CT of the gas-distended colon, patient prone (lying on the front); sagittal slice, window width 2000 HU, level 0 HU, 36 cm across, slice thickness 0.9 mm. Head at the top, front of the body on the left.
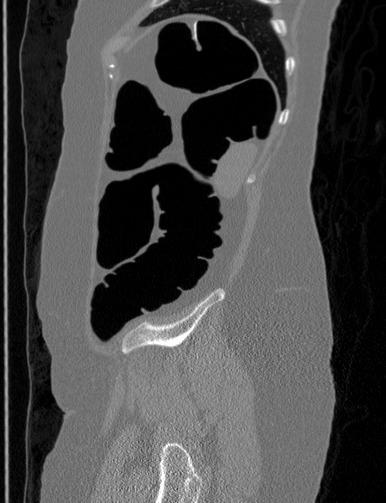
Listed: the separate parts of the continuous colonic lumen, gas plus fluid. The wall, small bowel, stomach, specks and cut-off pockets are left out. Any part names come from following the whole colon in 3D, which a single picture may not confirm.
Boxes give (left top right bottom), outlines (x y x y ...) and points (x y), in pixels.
The plane lies 13 cm left of the midline. Colon lumen: 4 pieces.
| Part | Place | Width | Content |
| --- | --- | --- | --- |
| colon | outline (171 163 211 187 207 197 218 199 221 215 219 228 213 230 220 245 211 249 209 258 196 256 206 261 207 266 193 286 183 289 177 285 180 293 176 298 156 309 141 306 141 314 102 339 91 321 95 288 100 284 108 288 108 274 115 275 117 268 135 262 167 230 159 226 165 211 157 198 160 187 156 183 150 190 153 223 148 241 113 266 102 266 97 259 100 202 111 182 129 180) | 5.0 cm | gas only |
| colon | (106 81 171 170) | 5.0 cm | gas only |
| colon | (155 21 257 92) | 4.5 cm | gas, with bright residue at its wall |
| colon | outline (251 79 265 80 274 95 275 111 266 136 257 136 256 125 251 126 252 136 246 139 237 141 226 136 227 148 218 159 210 159 216 164 214 171 202 174 191 166 185 154 183 114 193 102) | 4.4 cm | no fluid |